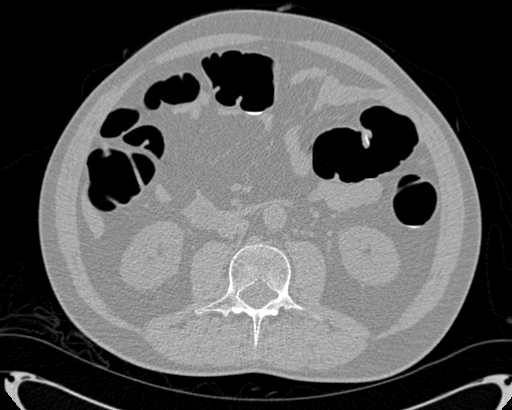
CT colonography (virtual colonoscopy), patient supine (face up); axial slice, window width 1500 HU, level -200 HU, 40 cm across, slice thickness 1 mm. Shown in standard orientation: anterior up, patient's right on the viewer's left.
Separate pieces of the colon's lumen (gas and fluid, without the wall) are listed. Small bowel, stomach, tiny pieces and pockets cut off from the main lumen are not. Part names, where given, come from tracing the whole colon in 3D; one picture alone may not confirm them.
Boxes give (left top right bottom), outlines (x y x y ...) and points (x y), in pixels.
Level: about 7 cm above the iliac crests. The open lumen of the colon shows in 6 places.
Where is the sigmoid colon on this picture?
On the patient's left, outline (375 106 404 116 413 124 417 141 409 154 390 170 358 181 344 181 336 171 329 178 317 174 313 167 316 139 333 129 347 128 360 132 361 145 367 149 373 133 360 118 365 110), 3.4 cm wide, gas-filled, no fluid.
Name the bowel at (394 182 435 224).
Descending colon, 3.0 cm wide, gas-filled, no fluid.
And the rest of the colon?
Ascending colon, on the patient's right, (87 149 139 210), 3.2 cm wide, gas-filled, no fluid.
Ascending colon, on the patient's right, outline (133 154 145 156 153 165 153 173 146 183 144 183 133 158), 1.2 cm wide, gas-filled, no fluid.
Transverse colon, near the midline, (202 51 273 110), 3.4 cm wide, gas-filled; some tagged residue lies along the wall.
Descending colon, on the patient's left, (398 175 418 186), 0.6 cm wide, filled with gas.